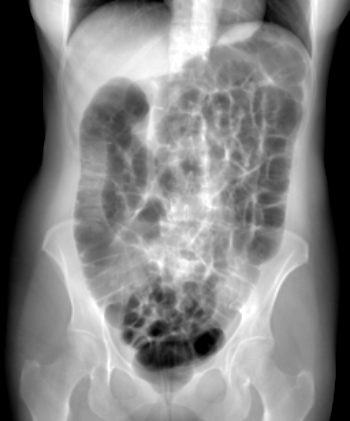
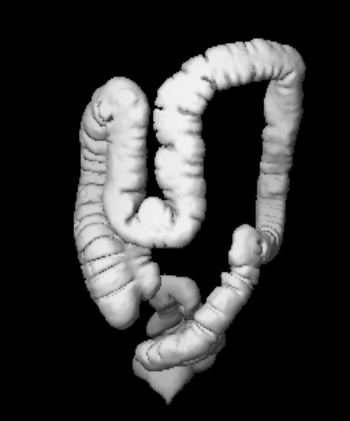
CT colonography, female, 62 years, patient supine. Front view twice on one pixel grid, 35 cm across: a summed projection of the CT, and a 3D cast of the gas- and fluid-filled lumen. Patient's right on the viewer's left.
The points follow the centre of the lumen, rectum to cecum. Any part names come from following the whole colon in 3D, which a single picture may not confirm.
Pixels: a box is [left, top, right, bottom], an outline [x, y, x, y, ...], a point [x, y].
Rectum: [171, 394] -> [172, 371] -> [178, 353] -> [197, 356].
Upper rectum or lowest sigmoid colon: [197, 356] -> [187, 335] -> [165, 316].
Sigmoid colon: [165, 316] -> [164, 296] -> [187, 294] -> [188, 305] -> [210, 330] -> [217, 343] -> [208, 343] -> [182, 354] -> [146, 354] -> [166, 356] -> [198, 340] -> [222, 310] -> [244, 278] -> [244, 252].
Sigmoid-descending junction: [244, 252] -> [259, 246] -> [269, 233] -> [270, 217].
Descending colon: [270, 217] -> [274, 178] -> [279, 143] -> [284, 106] -> [291, 79].
Splenic flexure: [291, 79] -> [271, 59] -> [245, 63].
Transverse colon: [245, 63] -> [208, 73] -> [179, 97] -> [182, 134] -> [180, 172] -> [188, 210] -> [159, 229] -> [125, 221] -> [123, 185] -> [129, 146] -> [130, 127].
Right colic (hepatic) flexure: [130, 127] -> [120, 97] -> [110, 113].
Ascending colon: [110, 113] -> [100, 143] -> [109, 178] -> [98, 212] -> [97, 230].
Upper cecum or lowest ascending colon: [97, 230] -> [111, 256].
Cecum: [111, 256] -> [121, 294] -> [121, 303].
Centerline length 170 cm. Lumen volume: 1,710 mL gas, 70 mL fluid. The largest share of the fluid, 40 mL, is in the ascending colon. The lumen is widest in the cecum (4.2 cm). The splenic flexure is 15 cm and the hepatic flexure 12 cm above the top of the iliac crests.